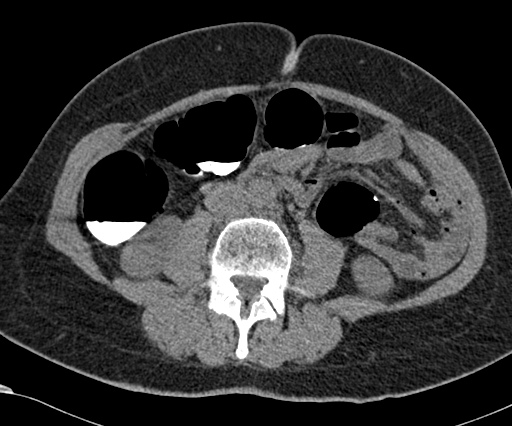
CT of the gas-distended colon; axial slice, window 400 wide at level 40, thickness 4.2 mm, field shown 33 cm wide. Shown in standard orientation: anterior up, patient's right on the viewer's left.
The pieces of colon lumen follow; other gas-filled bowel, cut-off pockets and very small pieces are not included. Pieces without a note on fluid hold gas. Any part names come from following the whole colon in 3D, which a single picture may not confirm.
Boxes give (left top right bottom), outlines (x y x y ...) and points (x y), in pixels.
The fluid lies against the back wall of the bowel, so the patient is supine (lying on the back).
Height: about 3 cm above the top of the iliac crests. Colon lumen: 4 pieces.
Ascending colon near the right colic (hepatic) flexure, on the patient's right, at (85 155 165 244): 4.2 cm wide, about 20% fluid, tagged (600 HU), up to 18 mm deep, fluid at (87 217 145 244). Transverse colon near the right colic (hepatic) flexure, near the midline, at (156 97 253 175): 3.6 cm wide, about 10% fluid, tagged bright, near 720 HU, up to 11 mm deep, fluid at (198 159 240 175). Transverse colon, on the patient's left, at (267 90 319 146): 3.1 cm wide. Descending colon, on the patient's left, at (318 184 376 233): 2.6 cm wide.